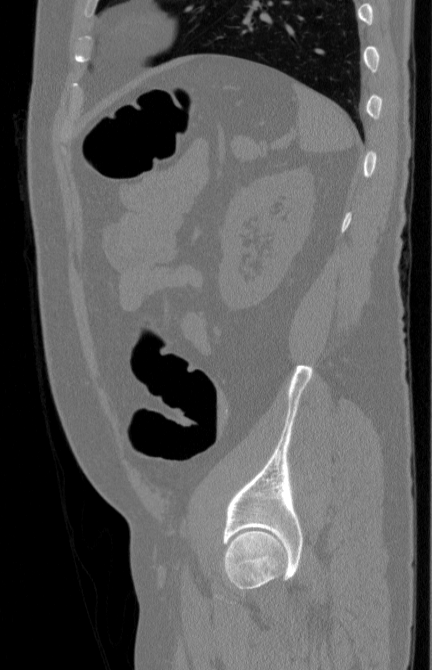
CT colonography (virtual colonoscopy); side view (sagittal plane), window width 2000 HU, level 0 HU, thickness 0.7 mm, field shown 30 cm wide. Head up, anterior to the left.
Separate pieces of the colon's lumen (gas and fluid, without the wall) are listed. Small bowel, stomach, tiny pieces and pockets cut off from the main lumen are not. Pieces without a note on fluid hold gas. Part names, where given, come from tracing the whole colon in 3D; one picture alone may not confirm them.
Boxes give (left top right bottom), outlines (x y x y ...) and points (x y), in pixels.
Patient supine: fluid settles along the back wall.
The plane lies 8 cm left of the midline. The open lumen of the colon shows in 2 places.
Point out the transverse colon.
Outline (154 90 166 92 179 109 183 107 176 91 188 97 186 127 175 132 174 151 160 159 154 156 150 169 135 176 106 176 85 156 86 137 106 117 115 119 118 109 124 106 140 111 138 98), 4.2 cm wide.
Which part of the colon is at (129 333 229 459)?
Sigmoid colon near the descending colon, 2.9 cm wide, about 5% fluid, untagged (50 HU), up to 11 mm deep, fluid at (215 389 229 437).